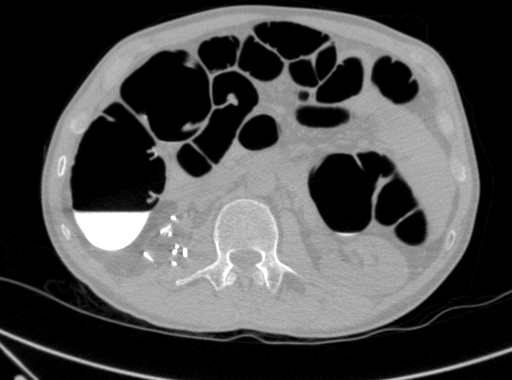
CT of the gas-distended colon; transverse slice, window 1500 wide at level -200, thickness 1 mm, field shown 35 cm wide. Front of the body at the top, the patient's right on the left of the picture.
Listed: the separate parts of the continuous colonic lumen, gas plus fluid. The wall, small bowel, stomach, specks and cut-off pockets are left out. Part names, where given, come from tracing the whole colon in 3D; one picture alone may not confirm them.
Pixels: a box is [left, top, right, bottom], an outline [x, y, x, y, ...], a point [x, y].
Patient supine: fluid settles along the posterior wall.
Height: about 8 cm above the iliac crests. Colon lumen: 6 pieces.
1. Hepatic flexure, on the patient's right: [71, 103, 164, 249]; 5.3 cm wide; 25% of it is fluid, contrast-tagged, about 730 HU, up to 29 mm deep, fluid at [75, 208, 148, 249].
2. Transverse colon, on the patient's right: [121, 51, 210, 140]; 4.3 cm wide; gas-filled, no fluid.
3. Descending colon, on the patient's left: outline [372, 152, 384, 157, 392, 170, 387, 175, 380, 173, 373, 184, 370, 218, 366, 225, 353, 230, 352, 236, 343, 237, 320, 213, 310, 192, 310, 175, 334, 154, 351, 156, 363, 170, 358, 154]; 4.0 cm wide; under 5% fluid, up to 5 mm deep, fluid at [339, 231, 354, 237].
4. Transverse colon, on the patient's left: [372, 57, 416, 102]; 2.1 cm wide; no fluid.
5. Descending colon, on the patient's left: [376, 178, 415, 224]; 2.3 cm wide; gas only.
6. Descending colon, on the patient's left: [396, 212, 424, 243]; 1.7 cm wide; no fluid.